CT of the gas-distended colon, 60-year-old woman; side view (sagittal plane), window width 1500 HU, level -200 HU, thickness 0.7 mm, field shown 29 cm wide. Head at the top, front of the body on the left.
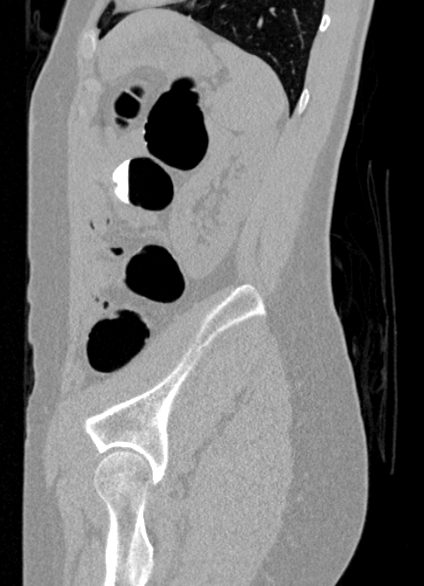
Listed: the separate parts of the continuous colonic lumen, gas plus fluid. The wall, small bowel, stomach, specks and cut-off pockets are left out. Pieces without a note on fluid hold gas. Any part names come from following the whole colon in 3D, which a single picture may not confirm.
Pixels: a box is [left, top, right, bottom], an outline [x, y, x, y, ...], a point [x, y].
The fluid lies against the anterior wall of the bowel, so the patient is prone (lying on the front).
The plane lies 7 cm left of the midline. Colon lumen: 5 pieces.
1. Loop of colon: [87, 310, 148, 371]; 3.2 cm wide.
2. Loop of colon: [113, 158, 172, 210]; 3.1 cm wide; about 25% fluid, tagged (920 HU), up to 14 mm deep, fluid at [113, 159, 132, 203].
3. Loop of colon: [115, 92, 138, 117]; 1.4 cm wide.
4. Loop of colon: [126, 246, 183, 302]; 3.2 cm wide.
5. Loop of colon: [145, 78, 207, 169]; 4.0 cm wide.